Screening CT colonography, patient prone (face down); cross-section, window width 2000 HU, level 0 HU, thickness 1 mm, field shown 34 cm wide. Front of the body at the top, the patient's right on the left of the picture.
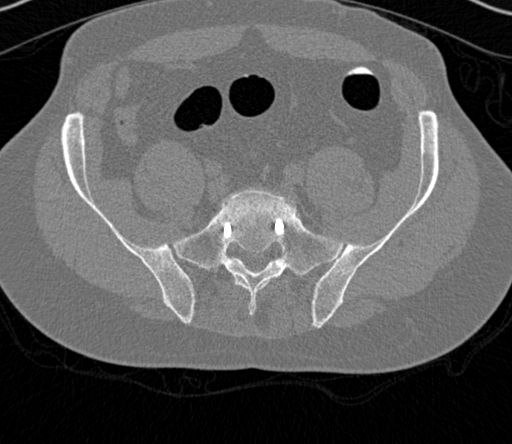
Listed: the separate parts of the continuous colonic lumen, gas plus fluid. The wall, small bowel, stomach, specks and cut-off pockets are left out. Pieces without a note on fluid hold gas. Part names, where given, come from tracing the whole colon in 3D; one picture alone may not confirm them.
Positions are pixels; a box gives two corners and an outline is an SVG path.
Level: about 5 cm below the top of the iliac crests. The open lumen of the colon shows in 3 places.
1. Sigmoid colon, on the patient's right: x1=174 y1=87 x2=221 y2=130; 2.2 cm wide.
2. Sigmoid colon, near the midline: x1=230 y1=75 x2=273 y2=115; 2.5 cm wide.
3. Sigmoid colon, on the patient's left: x1=343 y1=67 x2=378 y2=109; 2.4 cm wide; about 15% fluid, tagged bright, near 980 HU, up to 7 mm deep, fluid at x1=348 y1=67 x2=372 y2=76.